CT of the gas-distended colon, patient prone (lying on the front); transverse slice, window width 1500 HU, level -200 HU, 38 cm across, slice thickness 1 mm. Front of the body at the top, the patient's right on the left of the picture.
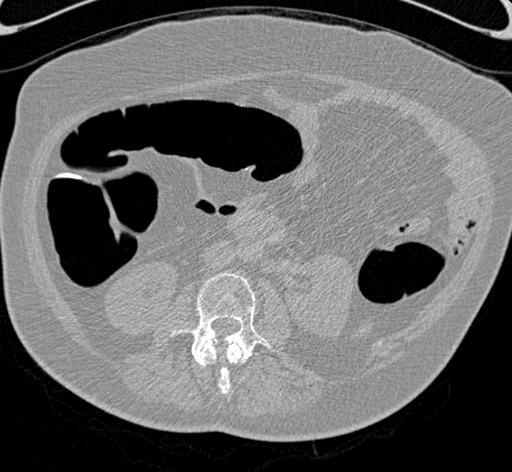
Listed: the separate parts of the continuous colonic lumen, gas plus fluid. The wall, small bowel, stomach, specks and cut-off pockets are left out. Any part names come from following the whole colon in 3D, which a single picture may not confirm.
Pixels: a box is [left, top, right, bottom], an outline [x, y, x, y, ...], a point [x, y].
Level: about 5 cm above the top of the iliac crests. The open lumen of the colon shows in 4 places.
1. Colonic loop, on the patient's right: outline [54, 179, 79, 180, 98, 187, 116, 243, 122, 234, 136, 241, 132, 256, 101, 282, 79, 284, 61, 264, 47, 206, 49, 185]; 4.3 cm wide; gas-filled; some tagged residue lies along the wall.
2. Colonic loop, across the midline: outline [183, 100, 228, 103, 259, 109, 282, 119, 298, 133, 300, 161, 287, 172, 259, 180, 252, 175, 254, 163, 227, 170, 210, 165, 199, 156, 163, 153, 152, 145, 111, 149, 106, 154, 108, 158, 125, 156, 126, 161, 105, 170, 70, 165, 61, 155, 66, 138, 73, 132, 77, 135, 79, 126, 90, 118, 116, 110, 124, 118, 130, 107, 149, 108, 152, 104]; 4.8 cm wide; no fluid.
3. Colonic loop, on the patient's right: [104, 173, 157, 231]; 3.3 cm wide; gas-filled, no fluid.
4. Colonic loop, on the patient's left: [359, 243, 443, 302]; 3.6 cm wide; filled with gas.